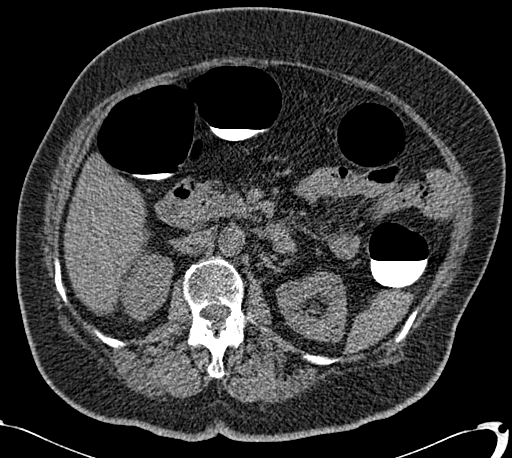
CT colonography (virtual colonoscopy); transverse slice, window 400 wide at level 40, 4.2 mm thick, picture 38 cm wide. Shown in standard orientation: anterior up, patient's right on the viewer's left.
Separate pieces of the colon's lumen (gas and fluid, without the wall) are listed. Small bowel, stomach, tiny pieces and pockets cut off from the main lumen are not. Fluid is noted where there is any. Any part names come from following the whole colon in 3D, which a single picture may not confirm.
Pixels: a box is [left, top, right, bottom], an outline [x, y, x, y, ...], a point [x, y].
Patient supine: fluid settles along the back wall.
Level: about 8 cm above the top of the iliac crests. The open lumen of the colon shows in 4 places.
| Part | Side | Place | Width | Content |
| --- | --- | --- | --- | --- |
| colon | on the patient's right | [100, 87, 192, 178] | 4.7 cm | a little fluid, tagged bright, near 740 HU, up to 5 mm deep, fluid at [133, 172, 169, 178] |
| colon | near the midline | [199, 68, 280, 139] | 5.2 cm | about 10% fluid, contrast-tagged, about 1000 HU, up to 11 mm deep, fluid at [212, 125, 265, 139] |
| colon | on the patient's left | [339, 105, 401, 164] | 4.1 cm | gas |
| colon | on the patient's left | [371, 225, 426, 286] | 4.0 cm | fluid fills about 45%, tagged bright, near 950 HU, up to 22 mm deep, fluid at [372, 258, 425, 286] |